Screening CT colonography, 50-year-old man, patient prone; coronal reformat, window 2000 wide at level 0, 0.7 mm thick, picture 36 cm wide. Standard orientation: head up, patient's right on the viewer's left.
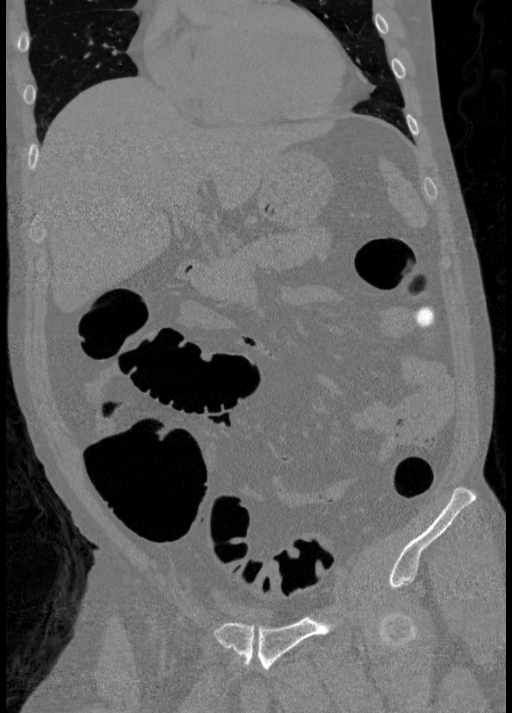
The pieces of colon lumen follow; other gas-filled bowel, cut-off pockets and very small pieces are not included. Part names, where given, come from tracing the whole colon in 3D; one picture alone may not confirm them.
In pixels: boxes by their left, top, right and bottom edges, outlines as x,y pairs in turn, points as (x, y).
9 separate pieces of colon lumen.
| Part | Side | Place | Width | Content |
| --- | --- | --- | --- | --- |
| transverse colon | on the patient's right | (l=79, t=289, r=147, b=358) | 3.2 cm | no fluid |
| cecum | on the patient's right | (l=84, t=420, r=206, b=541) | 6.5 cm | filled with gas |
| transverse colon | on the patient's right | outline (165,328,182,336,176,345,178,349,187,343,194,344,205,362,210,362,215,354,244,358,258,372,257,385,252,392,238,397,232,407,225,408,221,402,218,411,209,411,205,404,201,412,177,409,173,399,161,402,152,397,149,387,142,391,131,378,137,366,124,373,119,357,136,350,144,341,152,342) | 3.6 cm | no fluid |
| sigmoid colon | near the midline | (l=211, t=497, r=248, b=562) | 2.4 cm | gas only |
| sigmoid colon | near the midline | (l=243, t=562, r=260, b=581) | 0.9 cm | gas only |
| sigmoid colon | on the patient's left | outline (298,540,303,542,315,541,332,558,332,562,325,567,322,560,316,558,313,566,316,581,305,584,304,587,294,588,287,595,282,589,283,576,280,571,280,563,274,557,285,551,290,559,297,559,301,551,294,544) | 2.0 cm | gas only |
| left colic (splenic) flexure | on the patient's left | (l=355, t=238, r=413, b=288) | 3.1 cm | gas-filled, no fluid |
| sigmoid-descending junction | on the patient's left | (l=395, t=458, r=432, b=496) | 2.5 cm | no fluid |
| descending colon near the left colic (splenic) flexure | on the patient's left | (l=415, t=308, r=433, b=326) | 1.2 cm | filled with fluid, tagged bright, near 880 HU |